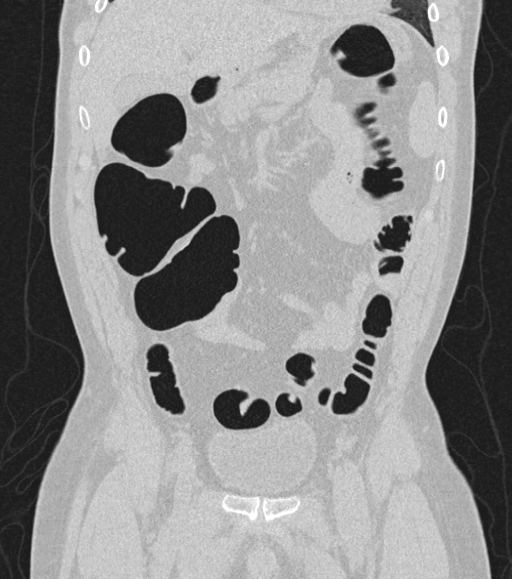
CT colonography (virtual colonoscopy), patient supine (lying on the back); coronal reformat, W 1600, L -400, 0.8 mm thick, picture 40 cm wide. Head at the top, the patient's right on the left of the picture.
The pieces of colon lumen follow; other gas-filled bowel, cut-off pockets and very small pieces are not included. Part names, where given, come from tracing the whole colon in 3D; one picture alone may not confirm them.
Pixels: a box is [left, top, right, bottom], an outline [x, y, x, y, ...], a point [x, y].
Colon lumen: 16 pieces.
| Part | Side | Place | Width | Content |
| --- | --- | --- | --- | --- |
| ascending colon near the cecum | on the patient's right | outline [113, 163, 131, 167, 148, 179, 169, 182, 173, 190, 181, 187, 181, 209, 194, 188, 206, 190, 214, 202, 213, 212, 177, 238, 152, 269, 141, 275, 124, 269, 118, 259, 126, 248, 121, 246, 114, 254, 109, 253, 108, 237, 99, 231, 95, 185, 101, 170] | 5.8 cm | gas-filled, no fluid |
| right colic (hepatic) flexure | on the patient's right | [112, 94, 185, 166] | 4.3 cm | filled with gas |
| cecum | on the patient's right | outline [223, 215, 233, 219, 238, 233, 237, 247, 231, 251, 238, 257, 238, 265, 232, 268, 236, 275, 234, 287, 198, 319, 165, 329, 146, 325, 136, 310, 137, 284, 170, 263, 210, 219] | 4.9 cm | gas only |
| sigmoid colon | on the patient's right | outline [155, 345, 162, 345, 167, 351, 167, 360, 174, 375, 173, 386, 177, 387, 178, 395, 183, 405, 181, 412, 174, 413, 162, 407, 155, 398, 150, 378, 158, 376, 161, 372, 148, 369, 149, 360, 147, 357, 148, 351] | 1.8 cm | gas only |
| sigmoid colon | near the midline | [214, 389, 269, 428] | 2.0 cm | filled with gas |
| sigmoid colon | on the patient's left | outline [283, 394, 287, 395, 286, 399, 290, 403, 295, 404, 297, 399, 301, 407, 300, 410, 290, 415, 281, 414, 277, 410, 276, 402, 279, 396] | 1.2 cm | filled with gas |
| sigmoid colon | on the patient's left | [286, 354, 312, 384] | 1.6 cm | filled with gas |
| sigmoid colon | on the patient's left | [319, 389, 329, 404] | 0.7 cm | gas-filled, no fluid |
| splenic flexure | on the patient's left | [332, 26, 393, 76] | 3.4 cm | gas only |
| sigmoid colon | on the patient's left | outline [350, 374, 353, 374, 368, 384, 369, 386, 366, 397, 354, 410, 350, 412, 334, 412, 333, 402, 335, 395, 338, 392, 340, 392, 342, 395, 346, 393, 347, 388, 345, 381] | 1.7 cm | no fluid |
| sigmoid colon | on the patient's left | [353, 364, 371, 377] | 0.5 cm | gas only |
| sigmoid colon | on the patient's left | [356, 349, 373, 365] | 0.9 cm | no fluid |
| descending colon | on the patient's left | [358, 104, 373, 116] | 0.5 cm | gas only |
| descending colon | on the patient's left | [363, 159, 402, 197] | 2.0 cm | gas-filled, no fluid |
| sigmoid colon near the descending colon | on the patient's left | [363, 295, 391, 336] | 1.8 cm | gas-filled, no fluid |
| splenic flexure | on the patient's left | [380, 75, 393, 86] | 0.8 cm | filled with gas |